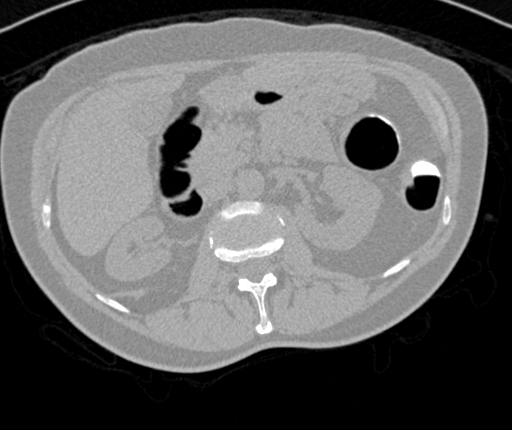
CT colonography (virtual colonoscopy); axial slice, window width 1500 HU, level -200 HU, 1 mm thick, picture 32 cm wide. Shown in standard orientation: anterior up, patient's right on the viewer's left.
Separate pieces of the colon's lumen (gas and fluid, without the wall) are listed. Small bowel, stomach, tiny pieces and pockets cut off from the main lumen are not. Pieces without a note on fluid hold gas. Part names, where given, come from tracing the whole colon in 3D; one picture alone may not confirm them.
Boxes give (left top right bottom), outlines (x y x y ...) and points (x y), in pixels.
Patient prone (lying on the front): fluid settles along the front wall.
The slice lies about 8 cm above the top of the iliac crests. 3 separate pieces of colon lumen.
| Part | Side | Place | Width | Content |
| --- | --- | --- | --- | --- |
| right colic (hepatic) flexure | on the patient's right | outline (191 108 194 108 196 113 189 123 200 130 200 135 194 146 186 153 188 156 179 161 183 166 173 166 174 170 185 172 189 181 180 192 167 196 163 193 161 186 161 171 165 162 161 151 166 143 164 135 170 126 181 119 184 113) | 1.9 cm | gas |
| transverse colon | on the patient's left | (346 114 397 169) | 3.0 cm | a little fluid, contrast-tagged, about 560 HU, fluid at (376 116 390 125) |
| descending colon | on the patient's left | (406 161 439 209) | 1.6 cm | 30% of it is fluid, tagged bright, near 1360 HU, up to 11 mm deep, fluid at (413 161 439 177) |
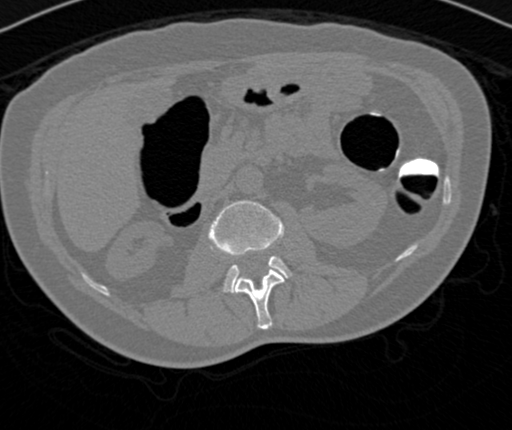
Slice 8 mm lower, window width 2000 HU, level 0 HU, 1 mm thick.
The open lumen of the colon shows in 4 places.
| Part | Side | Place | Width | Content |
| --- | --- | --- | --- | --- |
| right colic (hepatic) flexure | on the patient's right | (141 96 208 206) | 3.7 cm | gas |
| transverse colon | on the patient's left | (341 112 397 169) | 3.3 cm | a trace of fluid |
| descending colon | on the patient's left | (397 194 419 212) | 0.7 cm | gas |
| descending colon | on the patient's left | (400 158 438 197) | 2.1 cm | 50% of it is fluid, tagged (1510 HU), up to 13 mm deep, fluid at (400 158 438 177) |
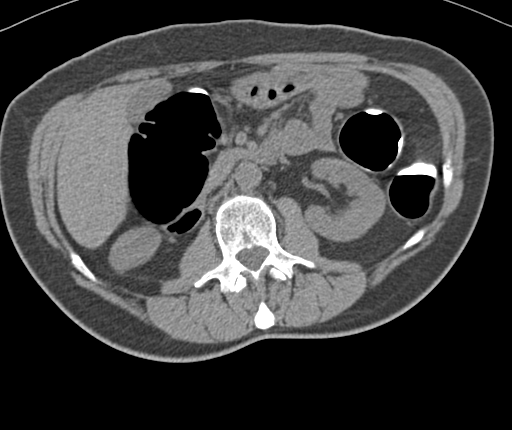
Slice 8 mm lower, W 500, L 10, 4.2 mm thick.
The open lumen of the colon shows in 3 places.
| Part | Side | Place | Width | Content |
| --- | --- | --- | --- | --- |
| right colic (hepatic) flexure running into the ascending colon | on the patient's right | (130 94 219 221) | 4.6 cm | gas-filled; some tagged residue lies along the wall |
| transverse colon | on the patient's left | (341 110 399 169) | 3.3 cm | a little fluid, contrast-tagged, about 850 HU, up to 4 mm deep, fluid at (365 110 382 115) |
| descending colon | on the patient's left | (391 165 434 216) | 2.3 cm | 20% of it is fluid, contrast-tagged, about 1320 HU, up to 9 mm deep, fluid at (399 165 434 178) |